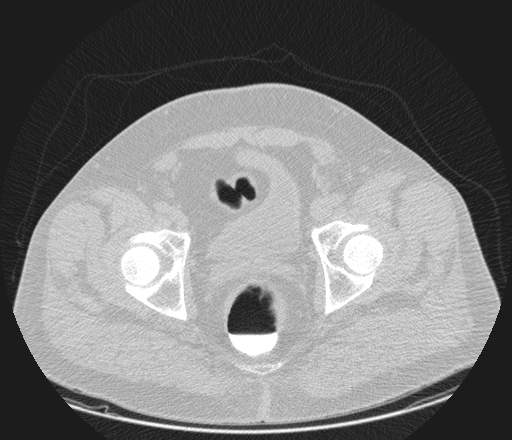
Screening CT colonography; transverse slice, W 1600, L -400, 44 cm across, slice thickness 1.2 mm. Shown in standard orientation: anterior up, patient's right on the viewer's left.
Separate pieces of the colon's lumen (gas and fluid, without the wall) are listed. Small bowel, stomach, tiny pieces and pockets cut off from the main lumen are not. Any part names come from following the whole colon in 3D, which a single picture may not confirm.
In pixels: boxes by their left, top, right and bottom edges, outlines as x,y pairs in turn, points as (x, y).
The fluid lies against the back wall of the bowel, so the patient is supine (lying on the back).
Height: about 15 cm below the top of the iliac crests. 2 separate pieces of colon lumen.
1. Colon, near the midline: outline (240,179,246,180,250,187,253,189,252,190,254,192,254,196,250,199,241,194,237,198,237,202,235,203,237,205,222,200,218,193,219,187,221,186,219,184,222,183,222,185,234,190,236,188,238,180); 1.3 cm wide; gas-filled, no fluid.
2. Rectum, near the midline: (l=228, t=289, r=276, b=355); 3.6 cm wide; 40% of it is fluid, contrast-tagged, about 930 HU, up to 21 mm deep, fluid at (l=229, t=331, r=276, b=355).
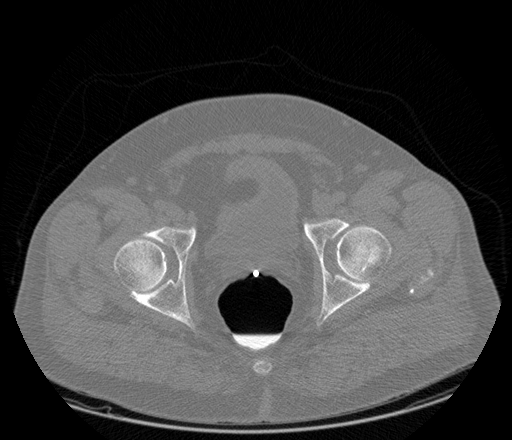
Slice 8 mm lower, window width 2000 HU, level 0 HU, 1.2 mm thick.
One piece of colon lumen.
1. Rectum, near the midline: (l=218, t=273, r=291, b=350); 5.3 cm wide; 15% of it is fluid, tagged (900 HU), up to 16 mm deep, fluid at (l=233, t=332, r=280, b=350).
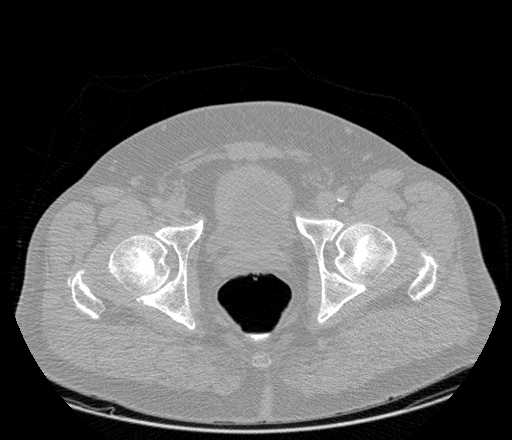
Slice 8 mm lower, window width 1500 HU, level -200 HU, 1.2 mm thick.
One piece of colon lumen.
1. Rectum, near the midline: (l=218, t=274, r=290, b=339); 4.2 cm wide; about 5% fluid, tagged bright, near 440 HU, up to 8 mm deep, fluid at (l=246, t=331, r=269, b=339).